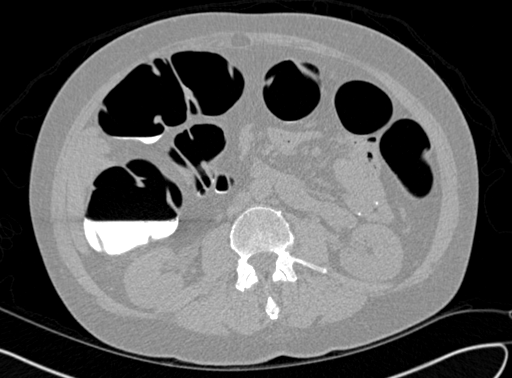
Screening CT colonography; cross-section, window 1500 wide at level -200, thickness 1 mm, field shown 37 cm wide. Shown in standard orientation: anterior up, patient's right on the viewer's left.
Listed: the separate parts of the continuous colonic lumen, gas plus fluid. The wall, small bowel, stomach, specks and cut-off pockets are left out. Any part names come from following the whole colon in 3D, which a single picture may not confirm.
Positions are pixels; a box gives two corners and an outline is an SVG path.
The fluid lies against the posterior wall of the bowel, so the patient is supine (face up).
Height: about 5 cm above the top of the iliac crests. Colon lumen: 9 pieces.
Ascending colon, on the patient's right, at x1=84 y1=160 x2=181 y2=254: 4.9 cm wide, 40% of it is fluid, tagged bright, near 810 HU, up to 28 mm deep, fluid at x1=84 y1=216 x2=176 y2=254. Transverse colon near the hepatic flexure, on the patient's right, at x1=99 y1=59 x2=186 y2=142: 3.6 cm wide, about 5% fluid, contrast-tagged, about 870 HU, up to 7 mm deep, fluid at x1=125 y1=134 x2=160 y2=142. Cecum near the ascending colon, on the patient's right, at x1=170 y1=149 x2=184 y2=165: 0.5 cm wide, filled with gas. Transverse colon, on the patient's right, at outline M188 51L219 55L226 61L227 72L232 79L234 68L240 73L243 80L241 93L222 113H203L193 91L179 76L171 58L176 53Z: 3.1 cm wide, gas-filled, no fluid. Cecum, on the patient's right, at x1=175 y1=124 x2=224 y2=166: 2.1 cm wide, gas-filled, no fluid. Cecum, on the patient's right, at x1=216 y1=176 x2=226 y2=192: 0.7 cm wide, gas only. Transverse colon, near the midline, at x1=263 y1=61 x2=319 y2=120: 3.4 cm wide, gas only. Transverse colon, on the patient's left, at x1=335 y1=81 x2=391 y2=133: 3.6 cm wide, gas only. Descending colon, on the patient's left, at outline M403 119L418 124L429 143V147L421 151L420 158L428 166L432 179L428 191L420 196L409 190L380 150L382 136L395 122Z: 3.0 cm wide, gas-filled, no fluid.